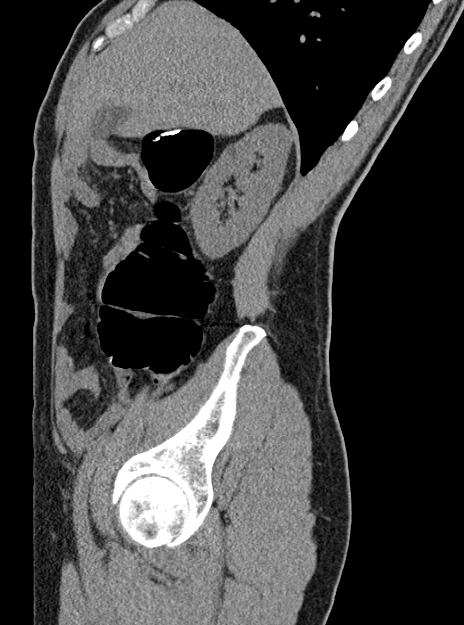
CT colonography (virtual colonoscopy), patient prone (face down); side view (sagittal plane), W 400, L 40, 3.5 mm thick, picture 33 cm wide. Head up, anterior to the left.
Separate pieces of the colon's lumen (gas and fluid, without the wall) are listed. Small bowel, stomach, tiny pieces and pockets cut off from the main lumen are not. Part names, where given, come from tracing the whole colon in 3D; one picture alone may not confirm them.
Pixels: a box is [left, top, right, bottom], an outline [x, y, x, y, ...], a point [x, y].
The plane lies 7 cm right of the midline. The open lumen of the colon shows in 5 places.
| Part | Place | Width | Content |
| --- | --- | --- | --- |
| cecum | [99, 307, 200, 371] | 3.2 cm | gas only |
| ascending colon near the cecum | [103, 245, 211, 315] | 3.9 cm | filled with gas |
| right colic (hepatic) flexure | [143, 131, 212, 187] | 3.0 cm | gas, with bright residue at its wall |
| ascending colon | outline [158, 221, 171, 224, 183, 231, 188, 252, 178, 251, 173, 247, 171, 248, 156, 243, 155, 241, 143, 238, 143, 232, 145, 229, 148, 227, 155, 228, 157, 226, 155, 222] | 1.6 cm | gas only |
| ascending colon | [158, 205, 175, 220] | 1.0 cm | gas-filled, no fluid |